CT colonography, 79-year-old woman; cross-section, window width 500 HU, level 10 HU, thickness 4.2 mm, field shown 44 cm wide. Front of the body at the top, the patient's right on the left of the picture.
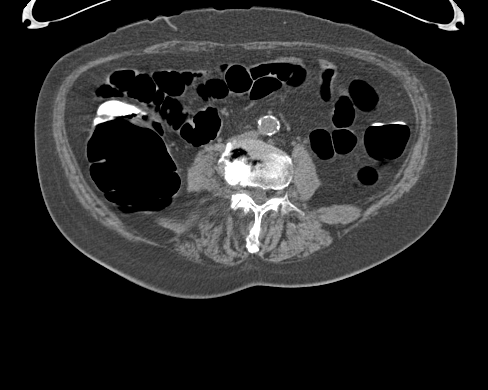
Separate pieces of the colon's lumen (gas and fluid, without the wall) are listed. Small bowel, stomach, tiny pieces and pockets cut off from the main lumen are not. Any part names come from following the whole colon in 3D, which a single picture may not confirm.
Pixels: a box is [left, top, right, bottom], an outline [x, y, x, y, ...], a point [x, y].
Patient prone (lying on the front): fluid settles along the front wall.
Height: about 1 cm above the top of the iliac crests. Colon lumen: 4 pieces.
| Part | Side | Place | Width | Content |
| --- | --- | --- | --- | --- |
| cecum near the ascending colon | on the patient's right | outline [107, 102, 118, 102, 134, 110, 131, 116, 118, 115, 114, 121, 147, 129, 161, 140, 174, 165, 170, 173, 179, 180, 173, 193, 154, 198, 154, 202, 166, 200, 162, 206, 143, 208, 111, 200, 107, 195, 118, 190, 103, 190, 93, 178, 91, 167, 108, 161, 104, 156, 90, 159, 88, 154, 90, 140, 100, 125, 95, 119, 101, 105] | 5.6 cm | 10% of it is fluid, contrast-tagged, about 790 HU, up to 21 mm deep, fluid at [95, 102, 134, 124] |
| transverse colon | on the patient's left | [351, 82, 375, 107] | 1.7 cm | gas-filled, no fluid |
| descending colon | on the patient's left | [360, 170, 375, 182] | 1.1 cm | no fluid |
| descending colon | on the patient's left | [366, 125, 408, 157] | 2.5 cm | gas-filled; some tagged residue lies along the wall |